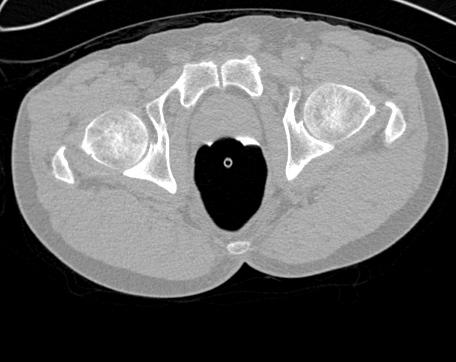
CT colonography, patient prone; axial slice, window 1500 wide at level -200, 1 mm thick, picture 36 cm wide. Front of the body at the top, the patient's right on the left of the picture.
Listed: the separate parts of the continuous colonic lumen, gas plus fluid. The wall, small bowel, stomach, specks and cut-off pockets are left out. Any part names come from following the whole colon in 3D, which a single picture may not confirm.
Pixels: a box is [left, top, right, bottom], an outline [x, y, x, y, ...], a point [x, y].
The slice lies about 14 cm below the iliac crests. One piece of colon lumen.
1. Rectum, near the midline: [195, 138, 266, 230]; 5.3 cm wide; a little fluid, contrast-tagged, about 850 HU, up to 7 mm deep, fluid at [239, 138, 258, 146].
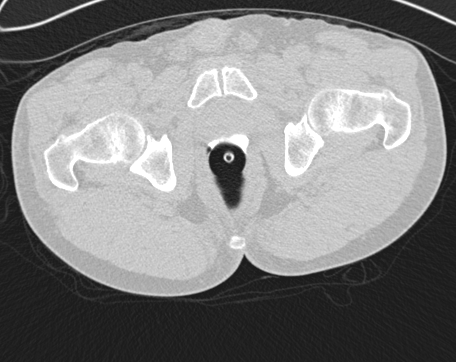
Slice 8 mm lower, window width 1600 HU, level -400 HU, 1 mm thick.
The open lumen of the colon shows in one place.
1. Rectum, near the midline: outline [223, 145, 234, 146, 240, 149, 244, 156, 244, 164, 240, 171, 241, 181, 236, 190, 238, 191, 238, 200, 235, 204, 230, 204, 225, 199, 223, 193, 225, 191, 220, 185, 217, 175, 213, 172, 209, 162, 211, 151]; 2.6 cm wide; gas-filled; some tagged residue lies along the wall.
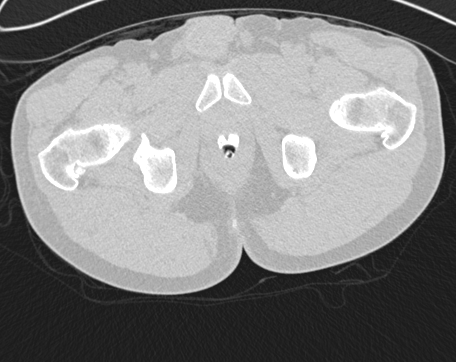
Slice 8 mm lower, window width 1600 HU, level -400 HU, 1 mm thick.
The open lumen of the colon shows in one place.
1. Rectum, near the midline: [225, 135, 236, 151]; 0.7 cm wide; fluid fills about 80%, tagged (1000 HU), up to 10 mm deep, fluid at [228, 135, 236, 147].